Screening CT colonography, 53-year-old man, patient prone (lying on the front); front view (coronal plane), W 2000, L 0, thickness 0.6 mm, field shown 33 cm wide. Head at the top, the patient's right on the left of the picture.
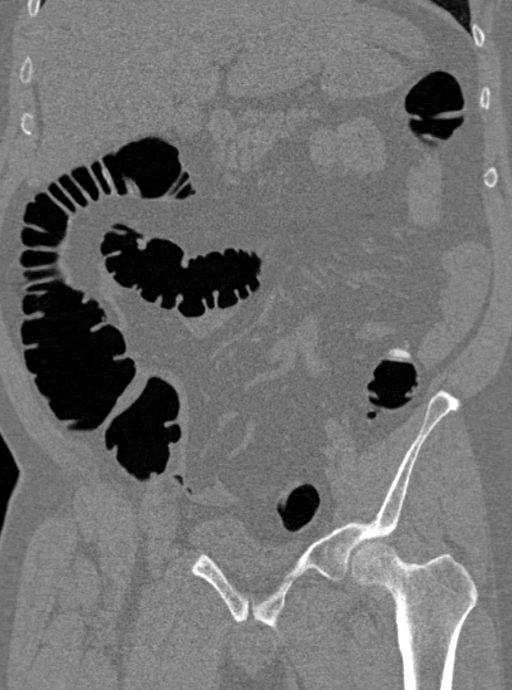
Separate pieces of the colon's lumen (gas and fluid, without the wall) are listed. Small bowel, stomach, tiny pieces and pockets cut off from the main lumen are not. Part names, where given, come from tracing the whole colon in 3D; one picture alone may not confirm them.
Pixels: a box is [left, top, right, bottom], an outline [x, y, x, y, ...], a point [x, y].
The open lumen of the colon shows in 13 places.
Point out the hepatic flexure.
Hepatic flexure running into the ascending colon, on the patient's right, [49, 183, 74, 210], 0.5 cm wide, no fluid; hepatic flexure running into the ascending colon, on the patient's right, [59, 176, 86, 205], 0.6 cm wide, gas only; on the patient's right, outline [79, 167, 84, 167, 93, 181, 93, 184, 97, 190, 96, 199, 93, 199, 89, 192, 73, 176, 72, 172], 0.9 cm wide, no fluid; on the patient's right, [92, 162, 109, 193], 0.5 cm wide, almost all gas; on the patient's right, [103, 138, 180, 198], 3.1 cm wide, no fluid.
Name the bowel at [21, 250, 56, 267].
Ascending colon, 1.0 cm wide, gas only.
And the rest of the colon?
Ascending colon near the hepatic flexure, on the patient's right, [22, 194, 66, 245], 1.7 cm wide, gas-filled, no fluid.
Ascending colon near the cecum, on the patient's right, outline [38, 270, 54, 271, 68, 279, 62, 283, 82, 294, 82, 304, 92, 300, 97, 303, 103, 314, 89, 331, 115, 328, 121, 334, 124, 351, 114, 353, 112, 360, 129, 358, 133, 362, 133, 376, 95, 428, 73, 428, 78, 419, 58, 418, 49, 404, 50, 398, 35, 381, 37, 373, 28, 369, 25, 351, 37, 348, 39, 343, 24, 343, 22, 327, 24, 322, 42, 318, 45, 313, 41, 309, 26, 313, 23, 300, 26, 295, 39, 298, 47, 293, 47, 289, 28, 289, 50, 282, 25, 274], 4.9 cm wide, almost all gas.
Transverse colon, on the patient's right, outline [117, 225, 140, 235, 135, 238, 140, 251, 153, 239, 176, 245, 183, 269, 191, 259, 223, 256, 228, 249, 254, 254, 258, 284, 253, 291, 246, 283, 245, 297, 234, 288, 236, 301, 224, 307, 213, 289, 213, 306, 202, 297, 197, 316, 180, 311, 180, 292, 170, 308, 162, 306, 160, 293, 148, 301, 137, 283, 123, 286, 107, 268, 106, 260, 122, 251, 103, 254, 105, 235, 128, 233], 3.0 cm wide, gas-filled, no fluid.
Cecum, on the patient's right, outline [153, 377, 174, 390, 178, 402, 176, 415, 162, 425, 165, 429, 177, 425, 179, 436, 166, 445, 168, 455, 161, 472, 151, 470, 148, 477, 138, 478, 118, 460, 118, 445, 108, 448, 106, 431, 113, 420, 138, 399], 3.2 cm wide, no fluid.
Sigmoid colon, on the patient's left, outline [304, 485, 310, 485, 316, 491, 318, 498, 317, 506, 307, 522, 296, 529, 289, 529, 285, 526, 278, 508, 283, 510, 293, 491], 1.8 cm wide, no fluid.
Junction of the sigmoid and descending colon, on the patient's left, [368, 349, 416, 407], 2.4 cm wide, about 15% fluid, tagged (510 HU), fluid at [385, 349, 409, 362].
Splenic flexure, on the patient's left, [406, 72, 462, 139], 2.5 cm wide, filled with gas.